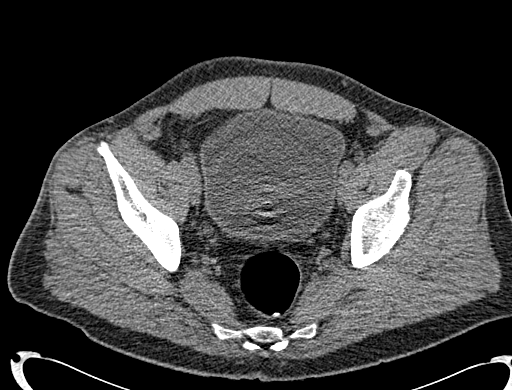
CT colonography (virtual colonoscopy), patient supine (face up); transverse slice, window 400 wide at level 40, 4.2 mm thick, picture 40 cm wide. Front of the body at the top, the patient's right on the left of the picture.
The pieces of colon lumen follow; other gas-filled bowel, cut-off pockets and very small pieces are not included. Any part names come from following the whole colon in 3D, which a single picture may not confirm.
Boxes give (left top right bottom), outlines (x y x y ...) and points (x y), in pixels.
The slice lies about 13 cm below the top of the iliac crests. Colon lumen: one piece.
| Part | Side | Place | Width | Content |
| --- | --- | --- | --- | --- |
| upper rectum or lowest sigmoid colon | near the midline | (243 254 297 312) | 4.1 cm | filled with gas |